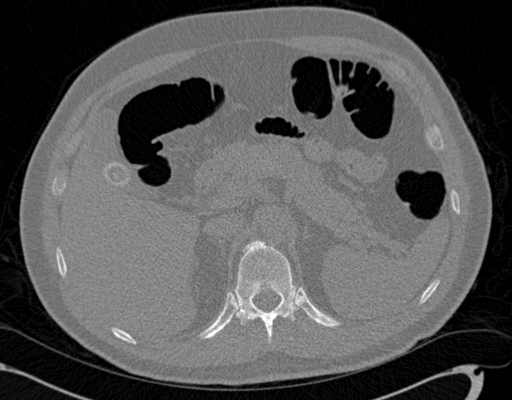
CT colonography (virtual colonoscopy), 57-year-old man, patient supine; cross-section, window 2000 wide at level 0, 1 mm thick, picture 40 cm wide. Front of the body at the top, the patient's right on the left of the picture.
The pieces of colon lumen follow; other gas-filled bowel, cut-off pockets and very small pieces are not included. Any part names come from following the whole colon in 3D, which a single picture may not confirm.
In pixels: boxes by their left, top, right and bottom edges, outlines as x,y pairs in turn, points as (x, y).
The slice lies about 16 cm above the top of the iliac crests. 5 separate pieces of colon lumen.
Loop of colon, on the patient's right, at outline (191,78,201,78,209,84,213,102,215,85,222,90,223,98,198,122,173,128,150,140,151,144,161,143,155,154,165,159,170,172,165,182,149,184,139,175,139,170,149,165,131,162,124,153,118,127,121,112,143,92,160,85,178,87): 3.5 cm wide, filled with gas. Loop of colon, on the patient's left, at (l=292, t=57, r=331, b=118): 2.8 cm wide, gas only. Loop of colon, on the patient's left, at (l=330, t=59, r=338, b=84): 0.6 cm wide, no fluid. Loop of colon, on the patient's left, at (l=342, t=61, r=393, b=137): 2.6 cm wide, gas only. Loop of colon, on the patient's left, at (l=396, t=171, r=444, b=218): 2.9 cm wide, gas only.